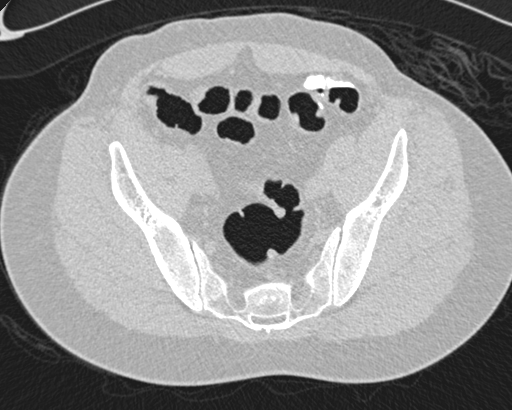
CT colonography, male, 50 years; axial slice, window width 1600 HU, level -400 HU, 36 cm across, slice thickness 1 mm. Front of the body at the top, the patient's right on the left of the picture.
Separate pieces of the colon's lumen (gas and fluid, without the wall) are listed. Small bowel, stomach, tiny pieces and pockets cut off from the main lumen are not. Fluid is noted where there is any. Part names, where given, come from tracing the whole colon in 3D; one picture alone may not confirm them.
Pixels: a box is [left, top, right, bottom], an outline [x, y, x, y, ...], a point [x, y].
The fluid lies against the front wall of the bowel, so the patient is prone (face down).
Level: about 8 cm below the iliac crests. The open lumen of the colon shows in 4 places.
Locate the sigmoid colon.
Sigmoid colon near the rectum, near the midline, outline [268, 181, 280, 182, 281, 189, 290, 185, 296, 190, 298, 202, 291, 210, 302, 212, 299, 233, 283, 252, 269, 247, 265, 258, 251, 261, 240, 255, 227, 240, 224, 226, 231, 214, 238, 213, 243, 218, 245, 214, 242, 210, 252, 204, 269, 208, 278, 219, 285, 216, 286, 209, 265, 193], 2.8 cm wide; on the patient's left, outline [298, 93, 307, 94, 316, 104, 317, 108, 314, 112, 314, 116, 323, 120, 323, 125, 320, 128, 316, 130, 306, 129, 300, 123, 299, 114, 296, 111, 291, 111, 289, 99], 1.4 cm wide; on the patient's left, [308, 75, 324, 91], 0.9 cm wide, fluid-filled, almost no gas, tagged bright, near 1240 HU; on the patient's left, [328, 79, 357, 111], 1.2 cm wide, about 25% fluid, contrast-tagged, about 1070 HU, up to 8 mm deep, fluid at [328, 79, 354, 89].